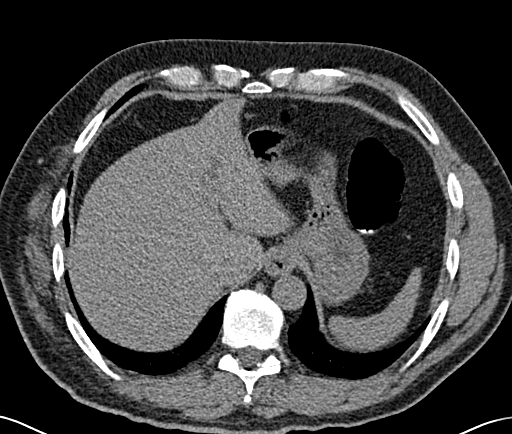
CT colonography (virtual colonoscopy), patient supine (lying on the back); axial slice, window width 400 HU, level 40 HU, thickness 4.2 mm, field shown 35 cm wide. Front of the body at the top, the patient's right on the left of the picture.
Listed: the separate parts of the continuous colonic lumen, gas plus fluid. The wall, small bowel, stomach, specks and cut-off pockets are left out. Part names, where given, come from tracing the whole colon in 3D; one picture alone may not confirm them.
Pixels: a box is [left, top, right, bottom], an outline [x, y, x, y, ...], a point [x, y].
The slice lies about 22 cm above the top of the iliac crests. One piece of colon lumen.
Left colic (splenic) flexure, on the patient's left, at [348, 140, 403, 232]: 3.3 cm wide, a little fluid, up to 4 mm deep, fluid at [359, 227, 373, 232].